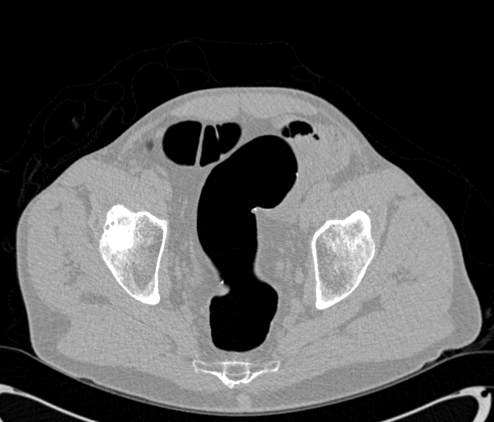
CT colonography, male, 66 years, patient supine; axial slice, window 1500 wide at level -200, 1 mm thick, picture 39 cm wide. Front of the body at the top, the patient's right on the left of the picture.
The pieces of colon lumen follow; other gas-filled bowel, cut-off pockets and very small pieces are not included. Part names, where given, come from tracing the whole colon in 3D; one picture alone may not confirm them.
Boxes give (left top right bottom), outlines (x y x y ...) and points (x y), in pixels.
The slice lies about 12 cm below the top of the iliac crests. 3 separate pieces of colon lumen.
1. Colonic loop, on the patient's right: (163 121 200 164); 2.7 cm wide; no fluid.
2. Colonic loop, near the midline: outline (269 135 282 139 296 162 294 181 283 198 272 207 256 205 250 209 256 229 252 273 275 291 276 308 258 345 246 350 227 350 213 341 210 305 214 297 228 294 230 286 200 242 199 200 217 165 250 141); 5.1 cm wide; filled with gas.
3. Colonic loop, on the patient's right: outline (227 123 234 123 240 129 240 134 235 144 227 151 221 152 218 159 201 165 200 160 206 127 211 126 214 129 214 134 218 141 220 136 216 126 221 126); 1.6 cm wide; gas-filled, no fluid.
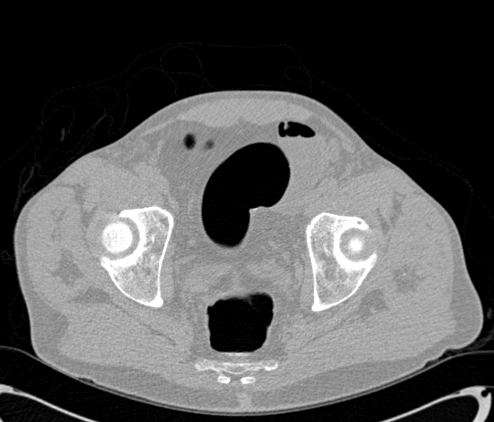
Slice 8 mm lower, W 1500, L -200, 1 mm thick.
The open lumen of the colon shows in 2 places.
1. Colonic loop, near the midline: outline (256 143 271 144 280 150 287 162 287 184 275 203 248 209 247 228 236 244 217 242 208 234 202 217 207 183 236 151); 4.8 cm wide; gas-filled, no fluid.
2. Colonic loop, near the midline: (208 295 272 356); 4.1 cm wide; under 5% fluid, contrast-tagged, about 200 HU, up to 5 mm deep, fluid at (227 351 245 356).
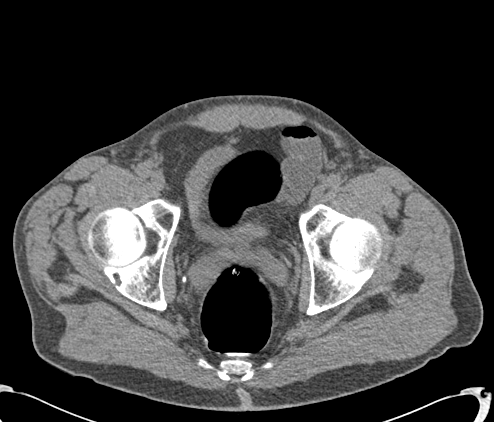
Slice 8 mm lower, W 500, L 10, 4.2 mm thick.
2 separate pieces of colon lumen.
1. Colonic loop, near the midline: (202 269 270 357); 5.2 cm wide; fluid fills about 5%, tagged (210 HU), up to 5 mm deep, fluid at (219 351 254 357).
2. Colonic loop, near the midline: (211 154 279 221); 3.8 cm wide; gas-filled, no fluid.